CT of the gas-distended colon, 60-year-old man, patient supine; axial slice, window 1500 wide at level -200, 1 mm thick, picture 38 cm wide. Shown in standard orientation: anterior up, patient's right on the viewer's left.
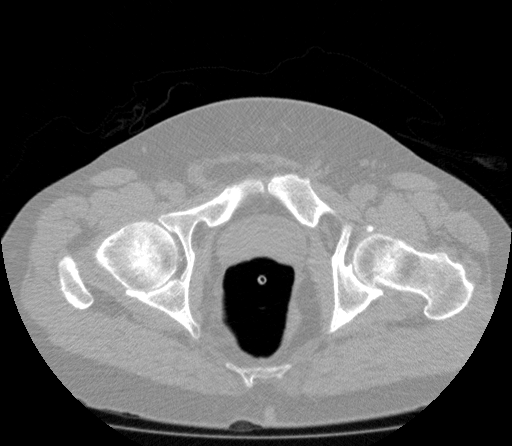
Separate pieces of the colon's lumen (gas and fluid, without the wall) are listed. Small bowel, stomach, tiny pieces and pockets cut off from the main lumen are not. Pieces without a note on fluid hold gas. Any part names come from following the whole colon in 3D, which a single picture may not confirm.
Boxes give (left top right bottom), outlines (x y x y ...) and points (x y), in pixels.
Level: about 16 cm below the iliac crests. One piece of colon lumen.
Rectum, near the midline, at (224 258 293 356): 4.7 cm wide.
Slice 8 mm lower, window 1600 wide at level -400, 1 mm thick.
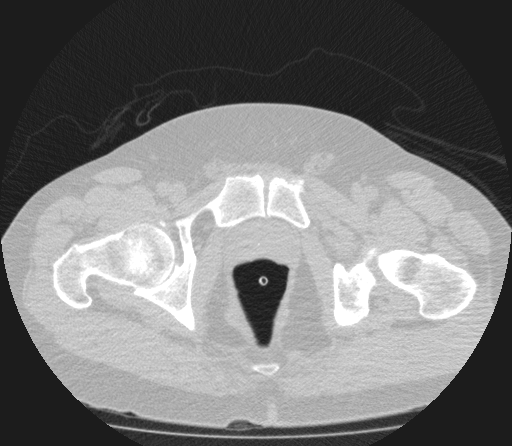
The open lumen of the colon shows in one place.
Rectum, near the midline, at outline (260 260 271 261 287 268 284 290 273 314 266 343 259 342 256 336 234 278 236 267): 3.4 cm wide.
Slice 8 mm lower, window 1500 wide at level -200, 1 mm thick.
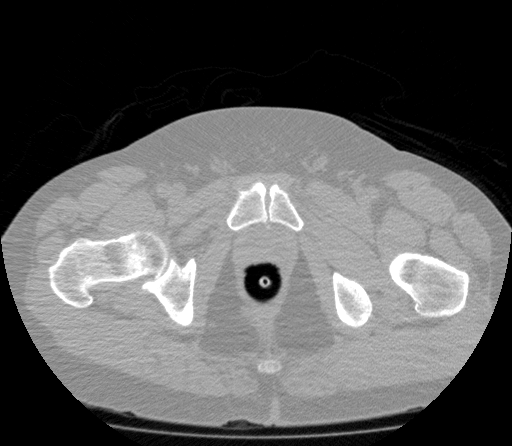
One piece of colon lumen.
Rectum, near the midline, at (245 264 279 299): 2.5 cm wide.